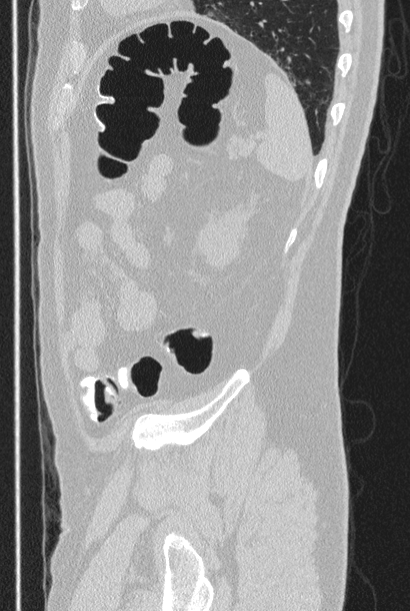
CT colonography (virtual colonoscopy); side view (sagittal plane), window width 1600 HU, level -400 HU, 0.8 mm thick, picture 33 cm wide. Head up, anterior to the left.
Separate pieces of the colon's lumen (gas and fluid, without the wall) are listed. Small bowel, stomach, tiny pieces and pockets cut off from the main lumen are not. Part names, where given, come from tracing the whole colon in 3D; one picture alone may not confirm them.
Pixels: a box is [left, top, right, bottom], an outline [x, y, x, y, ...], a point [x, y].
Position: prone (face down), as the fluid layers on the front side.
The plane lies 11 cm left of the midline. 5 separate pieces of colon lumen.
| Part | Place | Width | Content |
| --- | --- | --- | --- |
| sigmoid colon | outline [85, 378, 97, 378, 103, 385, 103, 401, 111, 408, 110, 413, 102, 420, 94, 420, 91, 417, 92, 413, 83, 399, 83, 394, 87, 387, 83, 386, 81, 382] | 1.6 cm | about 60% fluid, tagged bright, near 730 HU, up to 14 mm deep, fluid at [81, 378, 98, 420] |
| stretch from the descending colon to the transverse colon | outline [179, 21, 191, 23, 193, 34, 203, 29, 205, 46, 218, 38, 229, 55, 221, 65, 231, 72, 227, 93, 210, 105, 219, 113, 215, 136, 201, 144, 185, 139, 187, 126, 178, 111, 199, 72, 192, 62, 179, 70, 173, 57, 169, 73, 160, 67, 143, 70, 162, 81, 162, 101, 145, 108, 158, 119, 154, 132, 140, 143, 135, 158, 115, 156, 99, 143, 106, 126, 96, 110, 116, 101, 100, 89, 106, 71, 114, 69, 109, 60, 129, 61, 120, 43, 135, 35, 143, 44, 140, 33, 157, 24, 167, 26, 171, 39, 171, 23] | 3.6 cm | gas-filled; some tagged residue lies along the wall |
| transverse colon | [99, 157, 126, 177] | 1.4 cm | filled with gas |
| sigmoid-descending junction | outline [143, 357, 152, 358, 161, 367, 158, 373, 156, 389, 149, 395, 141, 394, 132, 378, 130, 378, 128, 382, 120, 382, 118, 378, 118, 372, 121, 367, 132, 367] | 2.1 cm | about 20% fluid, contrast-tagged, about 780 HU, up to 12 mm deep, fluid at [118, 366, 132, 382] |
| descending colon | outline [185, 329, 191, 329, 190, 333, 198, 340, 208, 337, 211, 340, 210, 359, 207, 365, 199, 372, 189, 371, 179, 363, 175, 348, 170, 346, 169, 339, 166, 339, 167, 336] | 2.5 cm | no fluid |